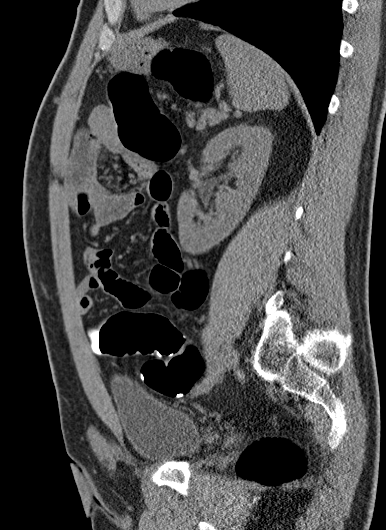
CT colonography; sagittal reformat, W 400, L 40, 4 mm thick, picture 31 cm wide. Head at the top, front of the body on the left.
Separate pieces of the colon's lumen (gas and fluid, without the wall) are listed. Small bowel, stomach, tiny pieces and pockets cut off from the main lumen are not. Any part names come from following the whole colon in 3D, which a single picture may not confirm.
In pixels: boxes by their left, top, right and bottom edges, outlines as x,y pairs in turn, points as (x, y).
Position: prone (face down), as the fluid layers on the anterior side.
The plane lies 5 cm left of the midline. The open lumen of the colon shows in 5 places.
| Part | Place | Width | Content |
| --- | --- | --- | --- |
| sigmoid colon | (l=90, t=312, r=182, b=354) | 3.0 cm | fluid fills about 10%, tagged bright, near 540 HU, up to 12 mm deep, fluid at (l=90, t=324, r=104, b=353) |
| transverse colon | outline (121,74,135,76,144,83,156,114,164,117,177,132,179,145,170,157,150,158,140,149,130,149,123,143,110,93,112,80) | 3.4 cm | no fluid |
| sigmoid colon | outline (188,348,195,349,201,359,202,367,186,391,179,391,170,395,146,381,142,371,145,364,160,361,165,369,172,359,181,357) | 2.3 cm | gas-filled; some tagged residue lies along the wall |
| left colic (splenic) flexure | (l=154, t=49, r=211, b=96) | 3.1 cm | no fluid |
| rectum | (l=239, t=441, r=303, b=483) | 3.3 cm | gas-filled, no fluid |